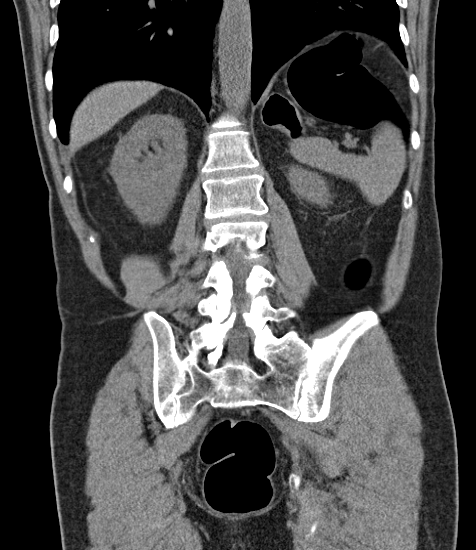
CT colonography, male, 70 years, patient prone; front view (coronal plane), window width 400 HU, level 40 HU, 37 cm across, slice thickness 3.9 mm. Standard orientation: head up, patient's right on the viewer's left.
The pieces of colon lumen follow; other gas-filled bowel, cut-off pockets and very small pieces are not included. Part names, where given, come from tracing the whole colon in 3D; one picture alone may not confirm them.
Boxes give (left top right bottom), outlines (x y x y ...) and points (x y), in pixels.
Colon lumen: 3 pieces.
1. Colonic loop, near the midline: (202 422 273 511); 4.2 cm wide; gas only.
2. Colonic loop, on the patient's left: outline (344 35 355 40 360 58 334 76 341 77 359 66 385 90 392 104 391 112 365 126 316 115 303 106 289 84 289 72 295 61); 4.0 cm wide; gas-filled, no fluid.
3. Colonic loop, on the patient's left: (350 266 363 282); 0.9 cm wide; filled with gas.